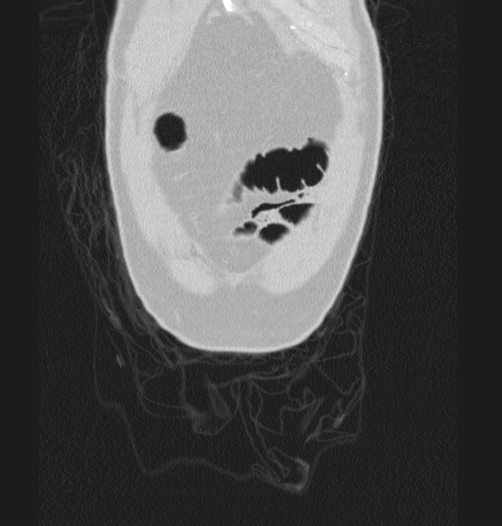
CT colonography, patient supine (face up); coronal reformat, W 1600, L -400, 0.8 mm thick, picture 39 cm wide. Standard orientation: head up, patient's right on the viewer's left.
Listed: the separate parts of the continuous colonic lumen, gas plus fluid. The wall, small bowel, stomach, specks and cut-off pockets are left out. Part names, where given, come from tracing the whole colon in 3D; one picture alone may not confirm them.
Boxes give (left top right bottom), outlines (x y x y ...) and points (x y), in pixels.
2 separate pieces of colon lumen.
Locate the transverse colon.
On the patient's left, outline (310 142 320 145 326 157 324 169 318 162 315 164 321 176 314 184 307 184 301 177 300 188 289 190 282 188 277 175 276 188 270 191 264 185 259 187 253 184 251 187 243 181 248 165 254 163 258 155 265 158 277 149 289 152 294 149 301 150), 2.4 cm wide, no fluid.
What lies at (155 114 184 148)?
Hepatic flexure, 2.1 cm wide, gas only.